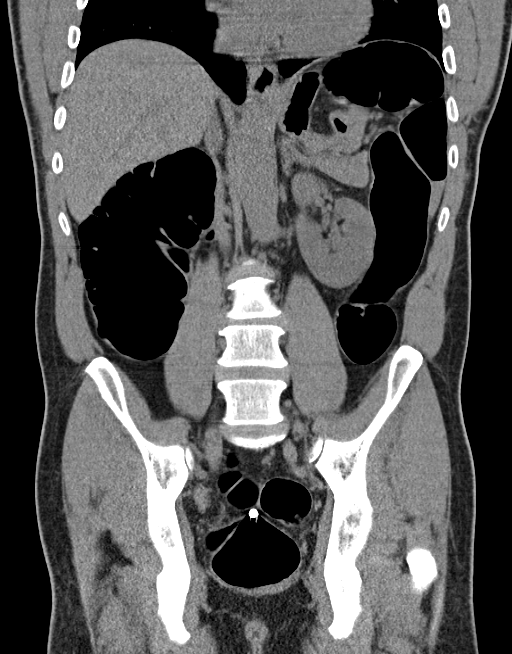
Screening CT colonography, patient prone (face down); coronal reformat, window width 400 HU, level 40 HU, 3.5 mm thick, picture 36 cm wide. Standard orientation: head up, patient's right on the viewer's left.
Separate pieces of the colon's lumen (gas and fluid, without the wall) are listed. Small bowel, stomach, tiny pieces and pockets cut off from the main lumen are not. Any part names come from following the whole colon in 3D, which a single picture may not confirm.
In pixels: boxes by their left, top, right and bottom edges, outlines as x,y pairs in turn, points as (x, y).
The open lumen of the colon shows in 11 places.
| Part | Side | Place | Width | Content |
| --- | --- | --- | --- | --- |
| loop of colon | on the patient's right | outline (188,149,202,152,212,167,211,219,202,226,194,213,182,217,199,231,189,231,196,239,188,247,162,224,155,229,166,240,149,235,182,276,185,291,176,299,182,311,167,348,151,357,133,356,101,328,98,304,89,295,99,288,87,287,92,278,82,263,82,249,98,253,100,248,82,244,80,227,92,216,101,219,95,213,99,207,111,217,104,205,111,191,133,199,118,186,124,176,134,177,135,169,151,164,153,181,161,160) | 5.6 cm | gas only |
| loop of colon | on the patient's right | (l=172, t=254, r=186, b=269) | 0.6 cm | no fluid |
| rectum | - | (l=211, t=529, r=230, b=544) | 0.4 cm | no fluid |
| rectum | near the midline | (l=213, t=516, r=298, b=586) | 4.0 cm | filled with gas |
| loop of colon | near the midline | (l=221, t=474, r=237, b=488) | 0.7 cm | filled with gas |
| loop of colon | near the midline | (l=231, t=482, r=254, b=504) | 1.4 cm | no fluid |
| loop of colon | near the midline | (l=261, t=480, r=309, b=520) | 2.4 cm | gas only |
| loop of colon | on the patient's left | (l=327, t=42, r=442, b=109) | 3.7 cm | filled with gas |
| loop of colon | on the patient's left | (l=338, t=307, r=394, b=363) | 2.9 cm | filled with gas |
| loop of colon | on the patient's left | outline (387,133,395,136,404,155,428,183,425,234,419,261,410,277,385,298,367,300,359,296,374,263,378,237,371,208,377,179,371,151,380,136) | 3.9 cm | gas-filled, no fluid |
| loop of colon | on the patient's left | (l=401, t=101, r=445, b=179) | 2.9 cm | gas-filled, no fluid |